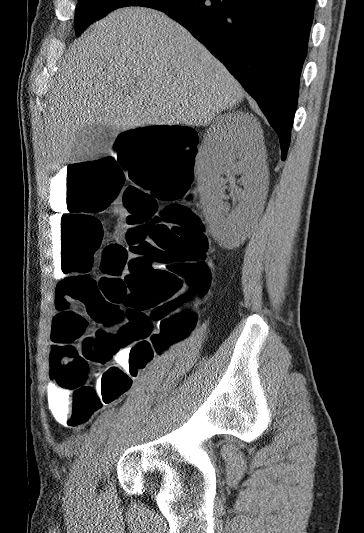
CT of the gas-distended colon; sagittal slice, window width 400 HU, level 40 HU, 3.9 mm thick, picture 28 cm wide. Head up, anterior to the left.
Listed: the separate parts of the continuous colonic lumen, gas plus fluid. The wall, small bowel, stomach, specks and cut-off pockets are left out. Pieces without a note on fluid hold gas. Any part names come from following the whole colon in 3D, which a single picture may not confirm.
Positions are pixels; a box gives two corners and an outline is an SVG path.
Patient prone: fluid settles along the front wall.
The plane lies 7 cm right of the midline. The open lumen of the colon shows in 5 places.
1. Colonic loop: outline M110 157L123 176L111 201L100 210L66 213L96 218L100 224L101 237L90 255L89 269L57 273L51 218L59 212L50 203L51 181L66 165Z; 3.8 cm wide; 25% of it is fluid, contrast-tagged, about 750 HU, up to 17 mm deep, fluid at x1=50 y1=165 x2=71 y2=274.
2. Colonic loop: x1=118 y1=126 x2=197 y2=199; 4.3 cm wide.
3. Colonic loop: outline M160 225L182 241L186 238L174 227L202 234L206 241L203 255L168 261L153 259L150 267L173 275L179 282L178 288L152 306L143 309L129 306L125 302L133 291L126 277L134 273L130 270V261L149 257L130 248L146 242L164 253H172L151 237L153 230Z; 2.7 cm wide.
4. Colonic loop: x1=153 y1=299 x2=178 y2=318; 0.7 cm wide.
5. Colonic loop: outline M177 205L183 206L189 210L198 219L202 226V229H198L175 221L165 220L167 210L171 206Z; 1.4 cm wide.